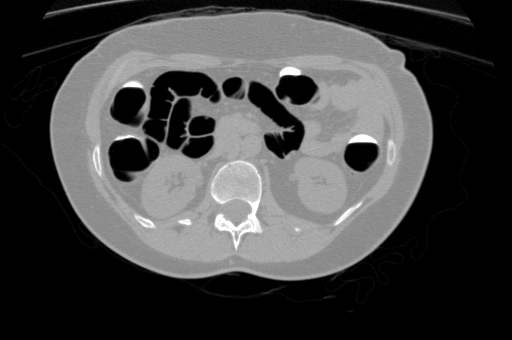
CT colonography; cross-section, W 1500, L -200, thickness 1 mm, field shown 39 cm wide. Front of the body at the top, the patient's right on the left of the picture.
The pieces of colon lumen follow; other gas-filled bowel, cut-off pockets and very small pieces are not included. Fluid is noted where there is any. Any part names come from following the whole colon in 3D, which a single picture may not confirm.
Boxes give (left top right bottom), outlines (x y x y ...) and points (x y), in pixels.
Patient prone: fluid settles along the front wall.
Level: about 9 cm above the iliac crests. Colon lumen: 4 pieces.
Ascending colon near the right colic (hepatic) flexure, on the patient's right, at outline (126 139 138 141 146 156 148 155 148 139 157 146 158 153 142 169 124 170 124 173 129 179 123 180 117 177 114 172 109 151 114 142): 2.4 cm wide, gas-filled; some tagged residue lies along the wall. Transverse colon near the right colic (hepatic) flexure, on the patient's right, at (111 81 144 123): 2.1 cm wide, about 10% fluid, tagged (840 HU), up to 6 mm deep, fluid at (122 81 142 88). Transverse colon, on the patient's left, at (276 68 316 103): 2.0 cm wide, 15% of it is fluid, contrast-tagged, about 1480 HU, up to 8 mm deep, fluid at (280 68 301 77). Descending colon, on the patient's left, at (345 135 377 170): 2.3 cm wide, 25% of it is fluid, tagged (1190 HU), up to 8 mm deep, fluid at (348 135 377 145).